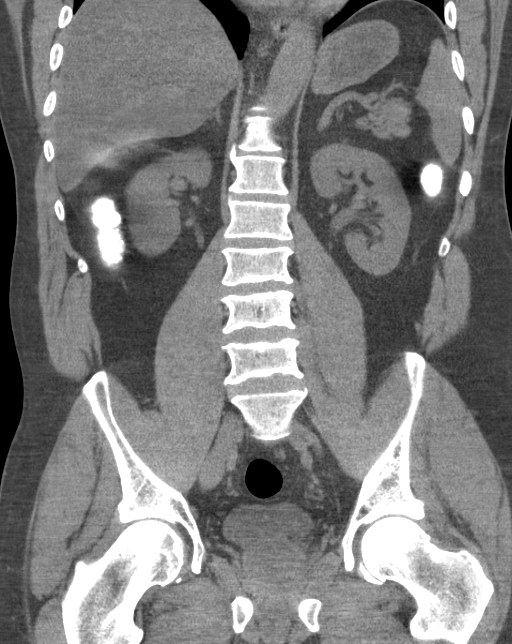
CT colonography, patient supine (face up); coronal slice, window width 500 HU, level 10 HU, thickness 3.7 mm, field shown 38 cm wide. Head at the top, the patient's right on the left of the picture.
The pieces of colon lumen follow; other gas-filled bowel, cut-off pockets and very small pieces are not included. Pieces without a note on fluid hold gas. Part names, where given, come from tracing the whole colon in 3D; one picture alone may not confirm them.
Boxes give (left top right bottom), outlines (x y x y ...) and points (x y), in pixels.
3 separate pieces of colon lumen.
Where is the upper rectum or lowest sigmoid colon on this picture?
Near the midline, (247 462 280 496), 2.3 cm wide.
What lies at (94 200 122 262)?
Ascending colon, 1.6 cm wide, filled with fluid, contrast-tagged, about 950 HU.
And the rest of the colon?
Descending colon, on the patient's left, (423 166 440 192), 1.3 cm wide, fluid-filled, almost no gas, tagged (1190 HU).